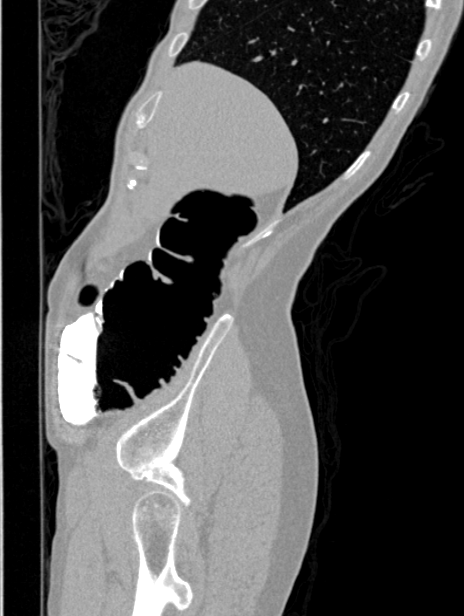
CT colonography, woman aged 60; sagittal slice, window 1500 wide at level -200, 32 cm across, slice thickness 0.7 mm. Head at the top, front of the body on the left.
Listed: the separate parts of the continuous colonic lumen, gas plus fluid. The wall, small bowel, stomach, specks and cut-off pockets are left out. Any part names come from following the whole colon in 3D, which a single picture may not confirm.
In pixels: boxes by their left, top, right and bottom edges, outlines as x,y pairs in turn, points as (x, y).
Patient prone (lying on the front): fluid settles along the anterior wall.
The plane lies 10 cm right of the midline. One piece of colon lumen.
Stretch from the ascending colon to the cecum at outline (195,191,245,197,256,219,221,259,219,293,211,293,211,314,202,317,205,328,186,357,176,355,180,363,172,365,168,381,159,377,159,387,139,397,127,381,113,377,132,404,99,407,91,417,70,421,58,391,64,329,80,317,95,316,99,300,124,280,134,262,144,262,153,280,173,284,149,253,159,248,194,261,191,254,158,245,156,237,169,218,188,222,172,210): 6.3 cm wide, fluid fills about 20%, contrast-tagged, about 1750 HU, up to 32 mm deep, fluid at (l=156, t=231, r=161, b=245) and (l=58, t=301, r=104, b=421).